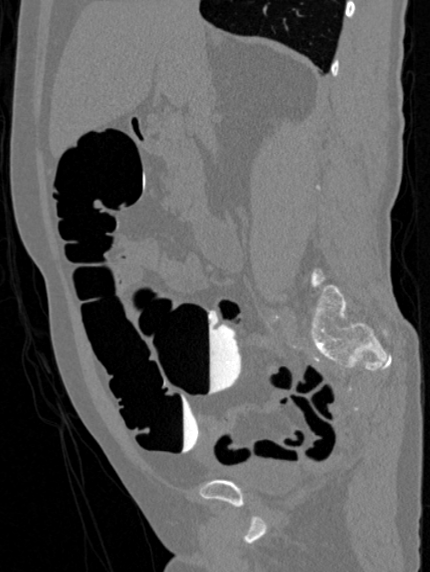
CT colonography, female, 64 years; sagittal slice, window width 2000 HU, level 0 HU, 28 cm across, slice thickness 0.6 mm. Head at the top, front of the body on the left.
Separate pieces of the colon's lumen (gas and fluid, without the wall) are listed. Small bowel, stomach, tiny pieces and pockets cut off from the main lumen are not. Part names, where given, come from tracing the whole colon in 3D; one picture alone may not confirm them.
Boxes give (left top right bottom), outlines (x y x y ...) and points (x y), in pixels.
Patient supine (face up): fluid settles along the posterior wall.
The plane lies 4 cm right of the midline. The open lumen of the colon shows in 3 places.
1. Colonic loop: (53 129 141 262); 4.3 cm wide; gas, with bright residue at its wall.
2. Colonic loop: outline (103 266 110 271 114 295 125 318 149 351 147 359 155 362 162 378 160 387 167 388 164 395 178 394 188 403 198 434 186 451 144 448 136 436 147 435 150 428 129 428 120 412 124 407 119 403 122 398 116 397 110 387 114 375 108 373 94 352 81 310 83 303 101 297 80 299 74 281 78 268); 3.0 cm wide; 5% of it is fluid, contrast-tagged, about 1000 HU, up to 12 mm deep, fluid at (180 396 198 451).
3. Colonic loop: outline (140 290 154 293 154 300 169 300 170 312 185 303 205 312 216 312 217 323 236 332 240 371 233 384 212 393 190 393 170 381 153 342 155 334 145 334 140 327 143 309 134 300); 4.8 cm wide; about 30% fluid, tagged bright, near 900 HU, up to 23 mm deep, fluid at (206 311 240 393).